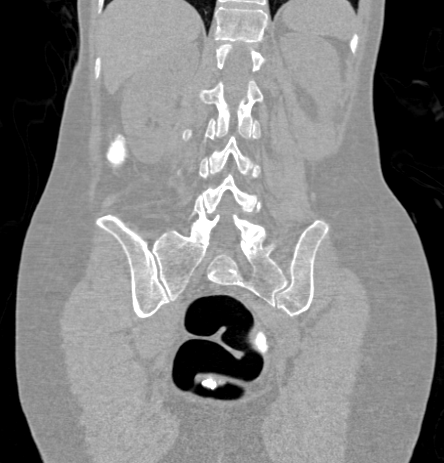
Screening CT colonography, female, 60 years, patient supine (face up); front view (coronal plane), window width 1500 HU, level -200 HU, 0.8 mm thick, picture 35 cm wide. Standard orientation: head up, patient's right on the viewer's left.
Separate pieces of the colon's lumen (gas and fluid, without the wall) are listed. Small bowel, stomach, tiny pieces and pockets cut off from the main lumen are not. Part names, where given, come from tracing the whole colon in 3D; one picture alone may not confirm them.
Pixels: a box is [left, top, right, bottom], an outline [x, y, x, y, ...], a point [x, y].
3 separate pieces of colon lumen.
Hepatic flexure running into the ascending colon, on the patient's right, at [106, 135, 126, 168]: 1.6 cm wide, filled with fluid, tagged bright, near 740 HU. Stretch from the rectum to the sigmoid colon, near the midline, at outline [209, 296, 233, 298, 248, 310, 252, 323, 242, 341, 261, 357, 262, 366, 257, 376, 248, 380, 213, 371, 197, 372, 192, 387, 211, 378, 219, 387, 230, 384, 240, 388, 242, 391, 234, 398, 202, 396, 182, 389, 173, 379, 176, 354, 189, 340, 216, 343, 236, 360, 245, 355, 245, 349, 232, 347, 222, 339, 227, 330, 225, 325, 209, 335, 187, 330, 189, 306]: 2.8 cm wide, a little fluid, contrast-tagged, about 1330 HU, fluid at [201, 378, 218, 389]. Sigmoid colon, on the patient's left, at [254, 334, 266, 350]: 0.9 cm wide, filled with fluid, tagged bright, near 1040 HU.